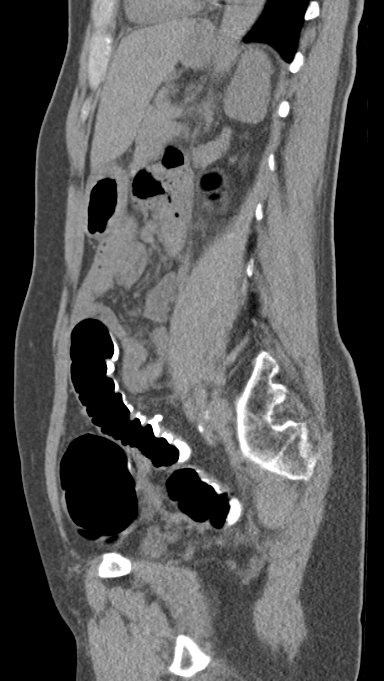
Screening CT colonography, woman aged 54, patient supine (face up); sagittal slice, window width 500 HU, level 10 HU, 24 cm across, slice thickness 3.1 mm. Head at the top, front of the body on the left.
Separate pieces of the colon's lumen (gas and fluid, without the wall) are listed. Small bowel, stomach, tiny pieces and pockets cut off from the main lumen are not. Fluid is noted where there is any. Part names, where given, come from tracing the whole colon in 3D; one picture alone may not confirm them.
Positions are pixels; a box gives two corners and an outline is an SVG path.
The plane lies 4 cm left of the midline. Colon lumen: 3 pieces.
1. Colon: x1=61 y1=435 x2=137 y2=531; 4.0 cm wide.
2. Colon: outline M86 320L101 324L111 343L117 346L113 369L103 375L112 381V392L123 394L134 414L155 420L158 432L152 436L156 440L169 438L167 444L172 449L186 446L188 454L184 459L156 466L137 445L124 444L122 437L103 431L102 425L93 421L94 415L89 414L88 406L80 399L72 375V333Z; 2.6 cm wide; about 10% fluid, tagged bright, near 600 HU, fluid at x1=102 y1=345 x2=118 y2=374, x1=121 y1=397 x2=158 y2=435 and x1=176 y1=445 x2=188 y2=459.
3. Colon: outline M184 470L193 471L201 483L210 486L217 499L225 496L237 503L238 514L231 523L218 527L212 522L217 509L216 504L201 520L187 513L181 507L179 498L171 496L167 481Z; 2.1 cm wide; fluid fills about 10%, contrast-tagged, about 820 HU, up to 10 mm deep, fluid at x1=222 y1=499 x2=238 y2=524.